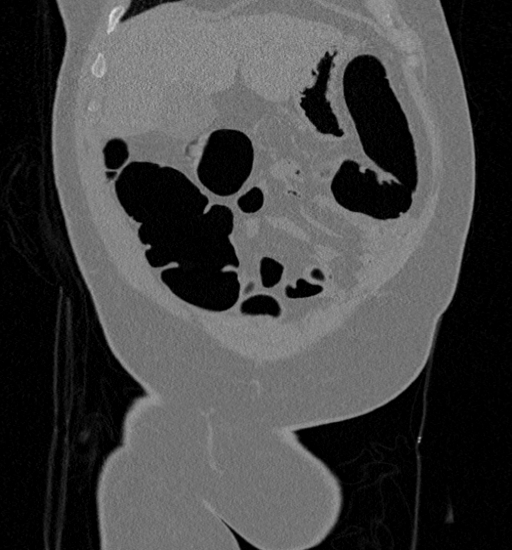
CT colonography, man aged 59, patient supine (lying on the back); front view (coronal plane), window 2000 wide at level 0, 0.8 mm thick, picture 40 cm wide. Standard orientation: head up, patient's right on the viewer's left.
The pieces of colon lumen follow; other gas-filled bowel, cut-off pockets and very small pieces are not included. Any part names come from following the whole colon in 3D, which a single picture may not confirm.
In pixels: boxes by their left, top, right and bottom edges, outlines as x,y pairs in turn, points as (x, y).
The open lumen of the colon shows in 5 places.
1. Right colic (hepatic) flexure running into the ascending colon, on the patient's right: (l=104, t=139, r=127, b=168); 1.7 cm wide; filled with gas.
2. Stretch from the ascending colon to the cecum, on the patient's right: outline (133,162,156,164,183,174,207,199,203,214,214,205,230,210,232,226,227,238,238,264,227,263,220,270,236,274,239,286,232,305,219,310,191,303,173,292,162,279,164,270,179,266,177,261,151,265,146,251,152,246,143,243,139,236,143,223,129,215,116,191,116,181); 5.0 cm wide; gas only.
3. Transverse colon, near the midline: (l=198, t=129, r=252, b=195); 3.9 cm wide; gas only.
4. Sigmoid colon, near the midline: (l=242, t=295, r=279, b=315); 1.4 cm wide; gas-filled, no fluid.
5. Transverse colon, on the patient's left: outline (364,55,374,57,383,68,383,77,399,104,412,140,416,181,408,208,396,217,378,218,350,210,336,200,331,188,335,175,347,161,357,164,363,174,366,169,372,171,380,185,384,181,390,185,392,180,402,183,366,154,347,106,344,74,354,58); 3.8 cm wide; no fluid.